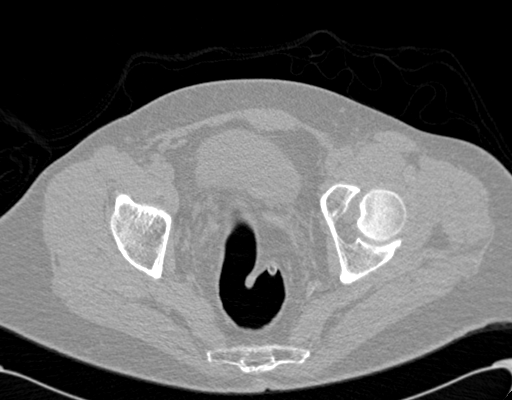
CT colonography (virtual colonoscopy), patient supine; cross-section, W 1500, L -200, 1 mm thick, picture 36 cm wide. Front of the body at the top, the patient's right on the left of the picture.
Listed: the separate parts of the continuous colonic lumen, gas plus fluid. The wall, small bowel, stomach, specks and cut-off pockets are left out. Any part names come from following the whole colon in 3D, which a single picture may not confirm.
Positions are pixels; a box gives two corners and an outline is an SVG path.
Height: about 12 cm below the iliac crests. Colon lumen: one piece.
1. Rectum near the sigmoid colon, near the midline: outline M239 225L251 231L255 242L254 262L244 278V286L251 289L266 270L271 277L278 271L282 280L284 295L278 310L269 321L255 328L239 325L224 308L220 296L226 244Z; 2.7 cm wide; no fluid.
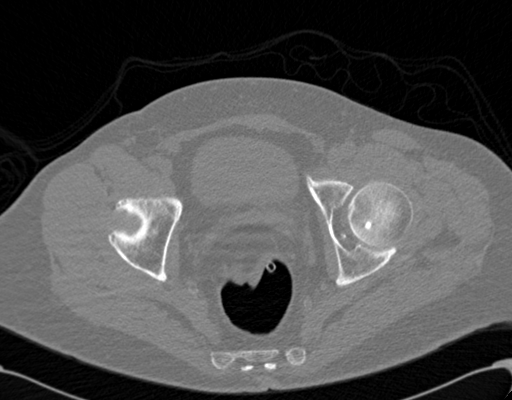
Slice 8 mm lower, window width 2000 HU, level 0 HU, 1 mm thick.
Colon lumen: one piece.
1. Rectum, near the midline: outline M274 261L282 264L289 274V300L273 328L267 332H251L232 322L225 311L221 292L227 283L236 286L247 284L251 290L255 289L265 269L270 274L274 272L277 267Z; 3.1 cm wide; no fluid.
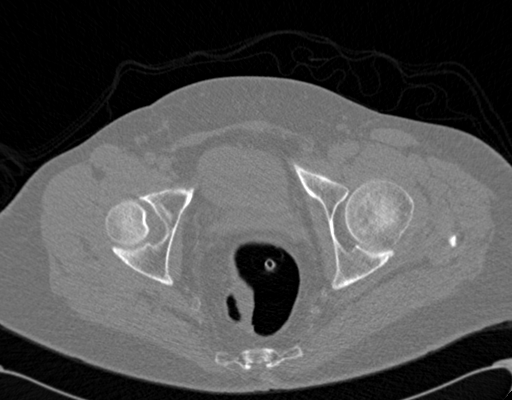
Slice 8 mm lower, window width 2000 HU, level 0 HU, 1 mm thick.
The open lumen of the colon shows in 2 places.
1. Rectum near the sigmoid colon, near the midline: x1=227 y1=297 x2=238 y2=319; 0.6 cm wide; no fluid.
2. Rectum, near the midline: outline M247 245L273 246L283 250L297 268V291L287 318L276 330L267 334L255 330L252 323L255 292L237 266V252Z; 3.5 cm wide; no fluid.